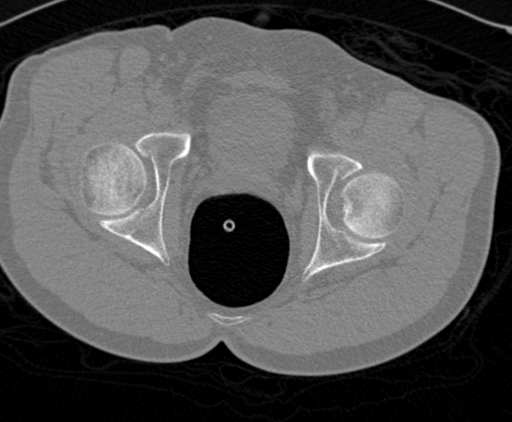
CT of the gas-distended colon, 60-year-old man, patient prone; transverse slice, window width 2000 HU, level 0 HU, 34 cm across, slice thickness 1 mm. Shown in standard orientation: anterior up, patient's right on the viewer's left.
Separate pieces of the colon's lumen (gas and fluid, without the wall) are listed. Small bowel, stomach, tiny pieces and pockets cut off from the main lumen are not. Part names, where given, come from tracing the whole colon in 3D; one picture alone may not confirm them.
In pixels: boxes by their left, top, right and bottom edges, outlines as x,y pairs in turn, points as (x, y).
Height: about 16 cm below the top of the iliac crests. The open lumen of the colon shows in one place.
1. Rectum, near the midline: (l=189, t=195, r=288, b=306); 6.5 cm wide; no fluid.